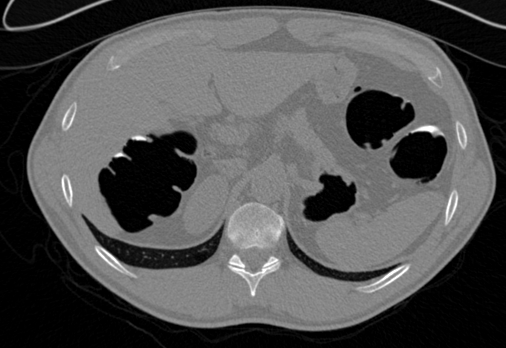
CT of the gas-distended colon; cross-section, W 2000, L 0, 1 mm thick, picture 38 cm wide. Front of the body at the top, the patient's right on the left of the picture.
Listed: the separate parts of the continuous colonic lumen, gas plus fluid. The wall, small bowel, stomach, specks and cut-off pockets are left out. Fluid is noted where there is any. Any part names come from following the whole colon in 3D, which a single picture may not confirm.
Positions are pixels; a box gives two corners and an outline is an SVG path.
The fluid lies against the front wall of the bowel, so the patient is prone (face down).
Level: about 18 cm above the iliac crests. 3 separate pieces of colon lumen.
1. Right colic (hepatic) flexure, on the patient's right: x1=99 y1=132 x2=195 y2=231; 4.2 cm wide; gas, with bright residue at its wall.
2. Transverse colon near the splenic flexure, on the patient's left: x1=346 y1=91 x2=413 y2=148; 3.7 cm wide.
3. Descending colon near the splenic flexure, on the patient's left: x1=390 y1=126 x2=446 y2=181; 3.4 cm wide; about 10% fluid, tagged bright, near 790 HU, up to 9 mm deep, fluid at x1=412 y1=126 x2=443 y2=137.